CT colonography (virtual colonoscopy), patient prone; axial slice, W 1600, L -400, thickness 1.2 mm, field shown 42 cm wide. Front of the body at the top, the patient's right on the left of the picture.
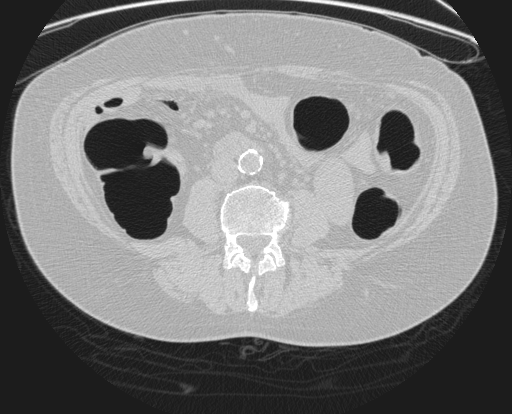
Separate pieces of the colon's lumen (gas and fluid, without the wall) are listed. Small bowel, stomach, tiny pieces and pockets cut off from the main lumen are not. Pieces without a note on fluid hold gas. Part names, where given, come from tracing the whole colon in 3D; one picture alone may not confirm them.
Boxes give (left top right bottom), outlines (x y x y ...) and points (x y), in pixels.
Height: about 1 cm above the iliac crests. 4 separate pieces of colon lumen.
| Part | Side | Place | Width |
| --- | --- | --- | --- |
| cecum | on the patient's right | outline (115 119 144 119 159 125 166 143 163 147 147 141 141 157 150 159 147 167 161 161 178 174 178 190 169 197 171 210 165 228 151 238 131 236 106 201 106 183 101 176 124 169 98 168 85 151 89 131 99 123) | 5.0 cm |
| transverse colon | on the patient's left | (294 97 348 149) | 3.9 cm |
| descending colon | on the patient's left | (352 188 397 238) | 3.1 cm |
| transverse colon | on the patient's left | (377 111 418 169) | 2.8 cm |
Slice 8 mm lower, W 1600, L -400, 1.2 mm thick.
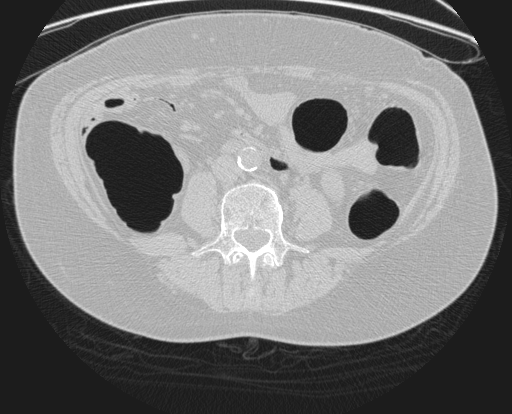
The open lumen of the colon shows in 4 places.
| Part | Side | Place | Width |
| --- | --- | --- | --- |
| cecum | on the patient's right | (86 121 182 231) | 6.2 cm |
| transverse colon | on the patient's left | (293 99 346 150) | 4.1 cm |
| descending colon | on the patient's left | (349 191 398 238) | 3.1 cm |
| transverse colon | on the patient's left | (369 108 418 166) | 3.3 cm |
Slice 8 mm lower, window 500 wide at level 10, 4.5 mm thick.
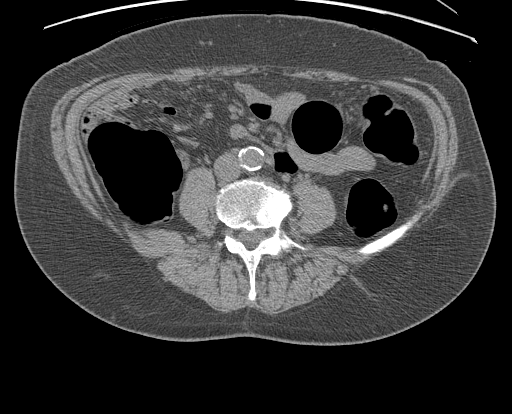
4 separate pieces of colon lumen.
| Part | Side | Place | Width |
| --- | --- | --- | --- |
| cecum | on the patient's right | (89 124 181 219) | 6.1 cm |
| transverse colon | on the patient's left | (293 102 340 152) | 3.8 cm |
| junction of the sigmoid and descending colon | on the patient's left | outline (366 180 375 181 390 198 390 200 385 199 381 202 382 215 385 218 392 210 394 210 395 215 390 223 363 235 358 232 367 230 349 221 347 210 353 187) | 2.8 cm |
| transverse colon | on the patient's left | outline (378 96 385 97 389 103 381 112 382 117 389 117 400 111 407 118 412 135 405 149 416 149 416 156 412 161 391 158 383 152 374 151 366 144 364 135 372 125 372 120 365 109 371 99) | 3.1 cm |